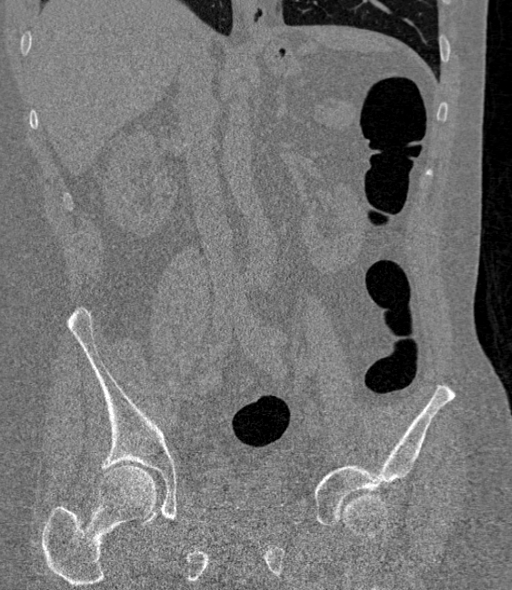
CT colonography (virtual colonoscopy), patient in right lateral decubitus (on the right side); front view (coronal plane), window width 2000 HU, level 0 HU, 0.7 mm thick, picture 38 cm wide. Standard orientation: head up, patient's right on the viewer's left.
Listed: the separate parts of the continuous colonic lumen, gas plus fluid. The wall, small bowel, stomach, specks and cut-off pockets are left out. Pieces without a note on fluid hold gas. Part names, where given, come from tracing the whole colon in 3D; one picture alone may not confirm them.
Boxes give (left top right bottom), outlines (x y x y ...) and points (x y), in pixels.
5 separate pieces of colon lumen.
Upper rectum or lowest sigmoid colon, near the midline, at (232 395 289 446): 3.2 cm wide. Descending colon near the left colic (splenic) flexure, on the patient's left, at (360 78 426 214): 4.7 cm wide. Junction of the sigmoid and descending colon, on the patient's left, at (365 339 416 393): 2.6 cm wide. Descending colon near the sigmoid colon, on the patient's left, at (366 260 411 336): 3.0 cm wide. Descending colon, on the patient's left, at (368 211 387 224): 0.8 cm wide.